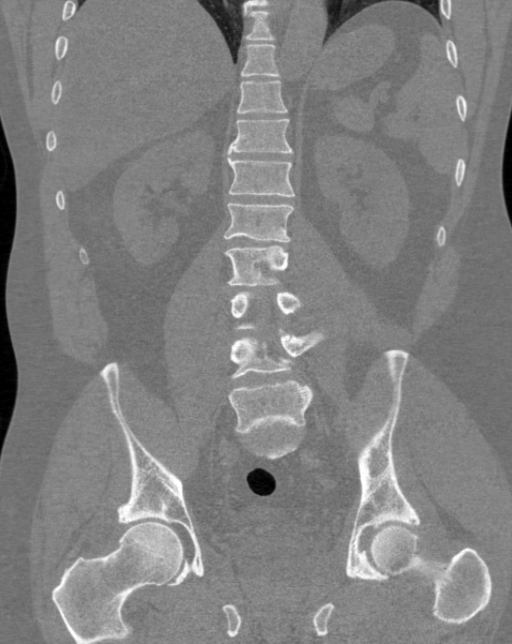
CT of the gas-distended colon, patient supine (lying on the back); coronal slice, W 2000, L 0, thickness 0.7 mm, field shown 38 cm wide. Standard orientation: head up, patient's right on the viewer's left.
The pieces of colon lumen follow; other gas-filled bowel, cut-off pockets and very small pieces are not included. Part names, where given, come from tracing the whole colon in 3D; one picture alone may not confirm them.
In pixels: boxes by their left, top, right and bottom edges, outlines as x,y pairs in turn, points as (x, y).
Colon lumen: one piece.
1. Rectosigmoid region, near the midline: (l=248, t=469, r=274, b=494); 1.7 cm wide; gas only.